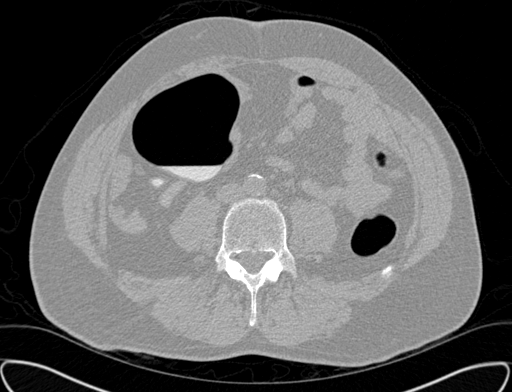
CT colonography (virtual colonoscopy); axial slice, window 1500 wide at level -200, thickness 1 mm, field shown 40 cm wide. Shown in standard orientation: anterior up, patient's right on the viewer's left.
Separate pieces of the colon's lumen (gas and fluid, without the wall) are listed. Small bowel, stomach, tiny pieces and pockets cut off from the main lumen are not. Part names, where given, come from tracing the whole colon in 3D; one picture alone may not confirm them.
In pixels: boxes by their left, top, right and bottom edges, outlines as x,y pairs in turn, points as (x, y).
Position: supine (face up), as the fluid layers on the posterior side.
Height: at the iliac crests. 2 separate pieces of colon lumen.
Cecum, on the patient's right, at (l=133, t=74, r=238, b=181): 6.9 cm wide, 10% of it is fluid, tagged (320 HU), up to 15 mm deep, fluid at (l=158, t=163, r=221, b=181). Descending colon near the sigmoid colon, on the patient's left, at (l=351, t=216, r=395, b=255): 2.4 cm wide, filled with gas.